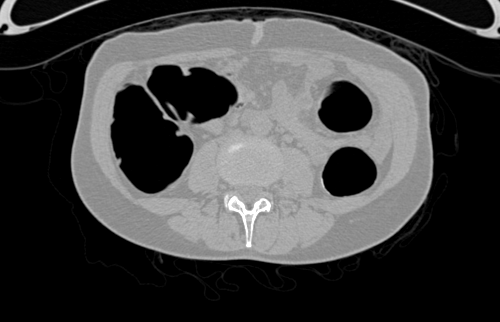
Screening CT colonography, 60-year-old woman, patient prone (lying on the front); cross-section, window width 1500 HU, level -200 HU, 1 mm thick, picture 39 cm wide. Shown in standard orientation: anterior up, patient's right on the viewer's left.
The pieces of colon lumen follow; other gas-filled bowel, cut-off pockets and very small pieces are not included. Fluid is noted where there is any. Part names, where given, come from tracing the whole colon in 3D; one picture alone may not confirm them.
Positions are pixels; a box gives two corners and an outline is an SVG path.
The slice lies about 4 cm above the iliac crests. 4 separate pieces of colon lumen.
| Part | Side | Place | Width |
| --- | --- | --- | --- |
| ascending colon near the cecum | on the patient's right | outline M132 85L140 86L161 117L177 127V137L186 136L192 143L191 154L180 174L155 192L141 190L128 178L120 166L122 158L114 150L111 125L115 120L116 96Z | 4.8 cm |
| transverse colon | on the patient's right | x1=147 y1=66 x2=236 y2=122 | 3.5 cm |
| transverse colon | on the patient's left | x1=319 y1=82 x2=371 y2=131 | 3.4 cm |
| descending colon | on the patient's left | x1=323 y1=147 x2=375 y2=195 | 3.6 cm |